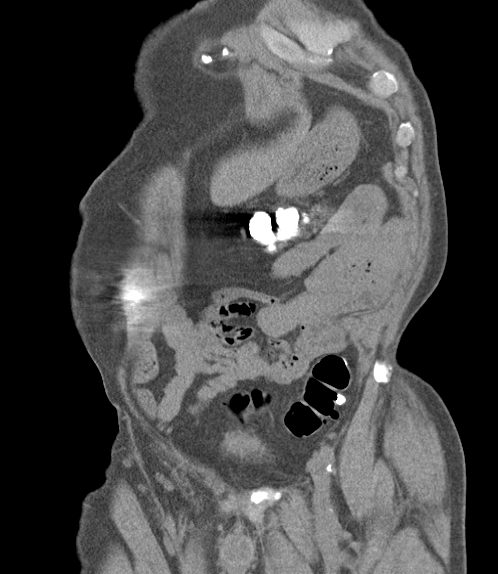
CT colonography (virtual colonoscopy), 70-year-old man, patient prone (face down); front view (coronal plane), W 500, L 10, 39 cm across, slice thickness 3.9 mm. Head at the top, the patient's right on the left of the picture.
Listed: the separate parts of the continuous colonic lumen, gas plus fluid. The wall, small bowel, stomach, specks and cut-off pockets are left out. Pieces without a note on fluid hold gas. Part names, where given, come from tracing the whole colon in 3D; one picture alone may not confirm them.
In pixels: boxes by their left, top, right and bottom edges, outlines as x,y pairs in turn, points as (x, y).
The open lumen of the colon shows in 5 places.
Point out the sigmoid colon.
On the patient's left, outline (298,402,302,406,307,407,316,417,318,422,317,427,308,434,300,433,298,435,285,423,285,418,288,413,292,418,295,415,296,410,293,405), 1.8 cm wide; on the patient's left, outline (311,381,317,383,336,395,336,398,329,398,332,403,331,409,336,413,336,416,332,416,330,413,325,413,319,410,317,407,307,400,306,392,309,382), 1.6 cm wide, gas-filled; some tagged residue lies along the wall.
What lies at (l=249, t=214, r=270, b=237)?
Transverse colon, 1.6 cm wide, filled with fluid, contrast-tagged, about 2410 HU.
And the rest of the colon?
Transverse colon, near the midline, (l=277, t=211, r=296, b=231), 1.4 cm wide, filled with fluid, tagged bright, near 1480 HU.
Junction of the sigmoid and descending colon, on the patient's left, (l=314, t=356, r=347, b=387), 2.1 cm wide.